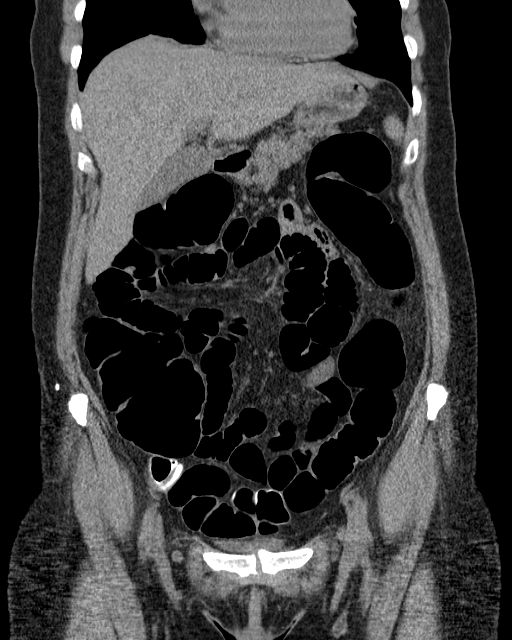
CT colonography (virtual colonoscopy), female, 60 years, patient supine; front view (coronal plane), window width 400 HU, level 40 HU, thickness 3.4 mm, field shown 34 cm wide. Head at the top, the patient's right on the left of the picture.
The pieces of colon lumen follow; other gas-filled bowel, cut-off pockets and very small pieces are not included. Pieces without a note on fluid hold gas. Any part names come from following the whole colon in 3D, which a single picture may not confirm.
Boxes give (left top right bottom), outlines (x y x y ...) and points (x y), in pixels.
7 separate pieces of colon lumen.
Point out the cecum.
On the patient's right, outline (104 319 141 337 155 335 158 346 169 335 178 338 181 349 164 362 164 367 167 369 176 361 188 362 198 375 203 394 192 417 198 423 198 435 189 453 167 455 144 448 122 434 118 416 138 393 130 393 111 409 104 394 101 370 120 356 126 346 123 343 112 349 95 366 86 353 87 337), 4.3 cm wide.
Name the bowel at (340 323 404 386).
Transverse colon, 3.7 cm wide.
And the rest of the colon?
Hepatic flexure, on the patient's right, outline (204 176 223 179 232 194 231 207 215 238 201 242 198 236 191 234 187 244 168 246 142 241 135 233 137 216 158 205 165 214 172 197 175 204 184 186), 3.4 cm wide.
Sigmoid colon, on the patient's left, (285 474 322 508), 2.0 cm wide.
Splenic flexure, on the patient's left, (308 134 388 189), 3.2 cm wide.
Transverse colon near the splenic flexure, on the patient's left, outline (323 179 348 185 382 205 389 217 387 225 399 229 407 246 412 273 408 283 392 288 379 283 362 256 322 219 308 192 312 184), 3.5 cm wide.
Sigmoid colon near the descending colon, on the patient's left, outline (370 392 390 394 394 407 388 429 383 435 374 437 376 443 369 453 363 456 353 454 349 472 333 486 327 487 313 469 313 464 324 444 331 439 337 442 339 433 346 425 357 424 352 417 352 408 360 394), 2.6 cm wide.